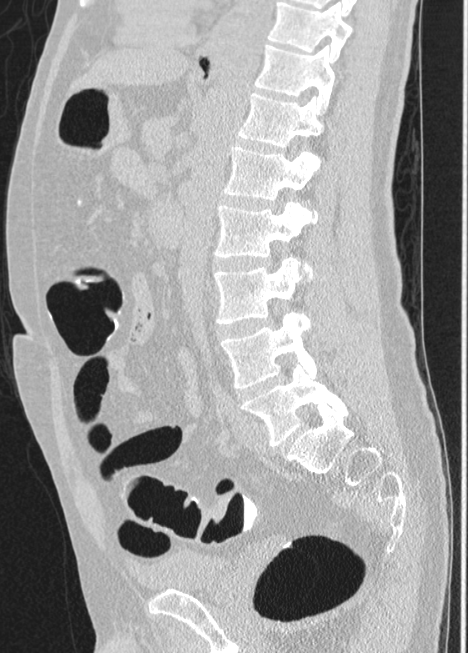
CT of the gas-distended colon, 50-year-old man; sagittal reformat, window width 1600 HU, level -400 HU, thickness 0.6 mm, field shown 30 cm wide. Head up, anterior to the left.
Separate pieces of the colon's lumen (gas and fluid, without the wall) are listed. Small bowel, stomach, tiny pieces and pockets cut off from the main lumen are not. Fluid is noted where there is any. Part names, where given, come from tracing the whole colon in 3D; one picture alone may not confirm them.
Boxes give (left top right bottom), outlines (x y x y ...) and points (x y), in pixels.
Patient supine (lying on the back): fluid settles along the posterior wall.
The plane lies 1 cm left of the midline. The open lumen of the colon shows in 5 places.
Transverse colon at (47 278 121 355): 3.2 cm wide, gas-filled; some tagged residue lies along the wall. Sigmoid colon at outline (141 477 157 479 164 487 172 487 175 492 185 492 186 496 182 502 184 509 191 502 195 503 200 518 193 537 179 535 173 528 154 522 152 516 142 518 136 515 128 499): 2.3 cm wide. Sigmoid colon at outline (237 493 240 497 246 497 255 508 256 515 251 525 244 532 239 531 235 535 228 536 218 542 215 540 209 542 202 541 203 533 211 519 213 524 218 524 226 515 229 503): 1.8 cm wide, fluid fills about 25%, contrast-tagged, about 1130 HU, up to 10 mm deep, fluid at (241 496 256 531). Sigmoid colon at (216 479 232 493): 0.7 cm wide. Rectum at (254 536 364 621): 4.7 cm wide.